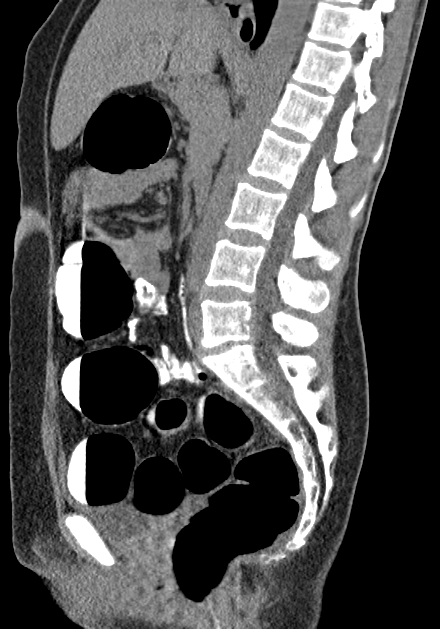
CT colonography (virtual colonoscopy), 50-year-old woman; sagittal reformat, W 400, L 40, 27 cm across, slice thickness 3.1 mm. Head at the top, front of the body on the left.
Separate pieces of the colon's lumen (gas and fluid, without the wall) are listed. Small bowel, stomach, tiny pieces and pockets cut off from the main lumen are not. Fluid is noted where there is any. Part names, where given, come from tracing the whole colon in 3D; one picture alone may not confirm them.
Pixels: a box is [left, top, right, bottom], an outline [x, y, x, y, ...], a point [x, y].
The fluid lies against the anterior wall of the bowel, so the patient is prone.
The plane lies in the midline. The open lumen of the colon shows in 9 places.
Transverse colon at [56, 242, 131, 338]: 4.3 cm wide, fluid fills about 35%, contrast-tagged, about 530 HU, up to 19 mm deep, fluid at [56, 242, 85, 338]. Transverse colon at [62, 349, 156, 422]: 4.3 cm wide, fluid fills about 15%, tagged (690 HU), up to 13 mm deep, fluid at [62, 358, 82, 409]. Sigmoid colon at [67, 436, 132, 503]: 3.8 cm wide, about 25% fluid, contrast-tagged, about 370 HU, up to 14 mm deep, fluid at [67, 439, 88, 502]. Transverse colon at [82, 96, 167, 171]: 4.0 cm wide. Sigmoid colon at [128, 459, 181, 511]: 2.7 cm wide, almost all gas. Sigmoid colon at [149, 400, 183, 427]: 1.5 cm wide, 15% of it is fluid, tagged (250 HU), up to 6 mm deep, fluid at [149, 412, 157, 424]. Rectum near the sigmoid colon at outline [275, 449, 285, 452, 295, 472, 297, 492, 285, 494, 296, 504, 294, 518, 275, 532, 268, 544, 227, 558, 216, 583, 206, 587, 200, 597, 189, 596, 175, 560, 180, 533, 193, 525, 195, 517, 209, 509, 214, 496, 228, 486, 252, 488, 252, 480, 237, 476, 238, 465, 242, 460]: 3.9 cm wide. Sigmoid colon at [179, 441, 228, 492]: 2.4 cm wide. Sigmoid colon at [198, 396, 248, 445]: 2.2 cm wide, about 15% fluid, about 130 HU, up to 7 mm deep, fluid at [198, 397, 208, 422].